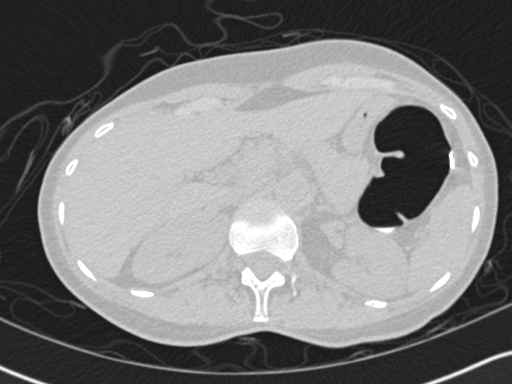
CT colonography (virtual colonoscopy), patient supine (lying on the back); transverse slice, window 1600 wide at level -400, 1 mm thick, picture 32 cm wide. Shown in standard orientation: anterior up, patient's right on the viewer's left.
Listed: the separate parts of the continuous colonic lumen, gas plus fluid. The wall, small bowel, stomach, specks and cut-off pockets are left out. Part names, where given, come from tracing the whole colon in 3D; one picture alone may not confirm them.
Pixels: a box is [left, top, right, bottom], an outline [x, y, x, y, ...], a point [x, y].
Height: about 13 cm above the iliac crests. The open lumen of the colon shows in one place.
| Part | Side | Place | Width | Content |
| --- | --- | --- | --- | --- |
| colonic loop | on the patient's left | outline [406, 106, 423, 108, 436, 118, 449, 146, 447, 157, 451, 154, 451, 164, 449, 157, 446, 175, 421, 212, 408, 218, 396, 211, 401, 224, 395, 224, 391, 232, 381, 232, 363, 220, 359, 203, 372, 179, 385, 175, 383, 159, 405, 156, 401, 149, 380, 151, 375, 132, 391, 112] | 3.2 cm | under 5% fluid, contrast-tagged, about 300 HU, up to 4 mm deep, fluid at [372, 226, 395, 232] |
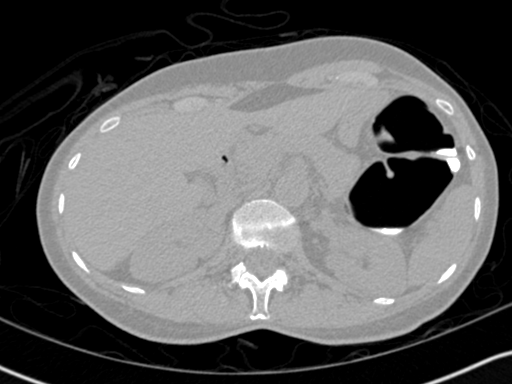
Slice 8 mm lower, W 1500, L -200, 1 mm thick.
2 separate pieces of colon lumen.
| Part | Side | Place | Width | Content |
| --- | --- | --- | --- | --- |
| colonic loop | on the patient's left | [350, 158, 452, 234] | 3.4 cm | 5% of it is fluid, tagged bright, near 660 HU, up to 6 mm deep, fluid at [367, 226, 403, 234] |
| colonic loop | on the patient's left | outline [405, 96, 423, 102, 426, 110, 440, 124, 441, 132, 451, 136, 454, 169, 446, 157, 434, 149, 395, 152, 383, 150, 383, 143, 393, 144, 395, 139, 384, 125, 377, 132, 373, 125, 385, 108] | 2.7 cm | about 10% fluid, tagged bright, near 1320 HU, up to 14 mm deep, fluid at [435, 147, 454, 169] |
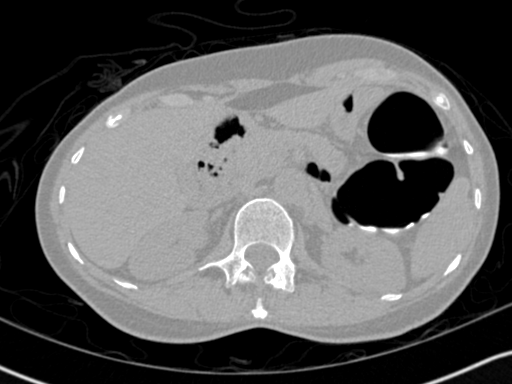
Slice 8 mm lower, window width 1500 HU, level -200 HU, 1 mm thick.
Colon lumen: 2 pieces.
| Part | Side | Place | Width | Content |
| --- | --- | --- | --- | --- |
| colonic loop | on the patient's left | [332, 158, 453, 233] | 3.6 cm | about 5% fluid, contrast-tagged, about 430 HU, fluid at [359, 222, 413, 233] |
| colonic loop | on the patient's left | [368, 92, 445, 156] | 3.9 cm | about 10% fluid, tagged bright, near 420 HU, up to 6 mm deep, fluid at [387, 147, 445, 156] |